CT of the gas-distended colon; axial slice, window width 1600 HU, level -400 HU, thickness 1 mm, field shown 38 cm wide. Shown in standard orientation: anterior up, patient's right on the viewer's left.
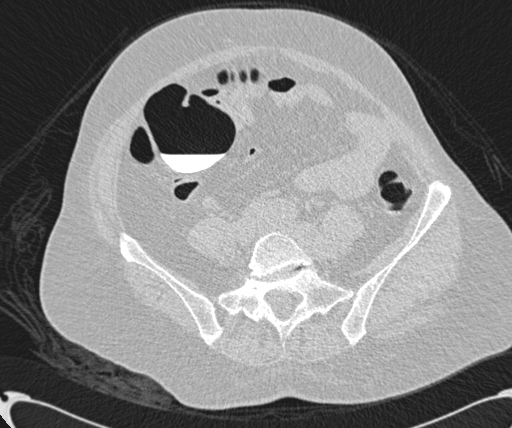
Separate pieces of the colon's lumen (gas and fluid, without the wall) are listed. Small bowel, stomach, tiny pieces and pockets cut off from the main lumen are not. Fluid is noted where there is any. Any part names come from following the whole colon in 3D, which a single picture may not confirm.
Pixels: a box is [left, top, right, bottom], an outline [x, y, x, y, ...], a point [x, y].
The fluid lies against the posterior wall of the bowel, so the patient is supine.
The slice lies about 3 cm below the top of the iliac crests. Colon lumen: 3 pieces.
1. Cecum-ascending junction, on the patient's right: [130, 127, 152, 162]; 1.4 cm wide.
2. Cecum, on the patient's right: [144, 84, 234, 171]; 4.8 cm wide; fluid fills about 15%, contrast-tagged, about 990 HU, up to 14 mm deep, fluid at [162, 153, 223, 171].
3. Junction of the sigmoid and descending colon, on the patient's left: outline [388, 171, 393, 172, 396, 175, 386, 183, 401, 183, 404, 193, 408, 193, 405, 200, 396, 204, 399, 208, 396, 209, 394, 209, 397, 206, 396, 204, 384, 198, 381, 194, 383, 186, 380, 185, 379, 180, 381, 175]; 1.4 cm wide.